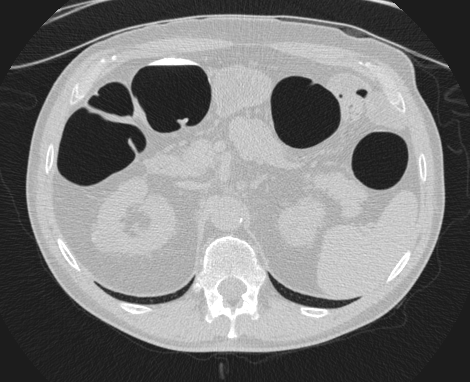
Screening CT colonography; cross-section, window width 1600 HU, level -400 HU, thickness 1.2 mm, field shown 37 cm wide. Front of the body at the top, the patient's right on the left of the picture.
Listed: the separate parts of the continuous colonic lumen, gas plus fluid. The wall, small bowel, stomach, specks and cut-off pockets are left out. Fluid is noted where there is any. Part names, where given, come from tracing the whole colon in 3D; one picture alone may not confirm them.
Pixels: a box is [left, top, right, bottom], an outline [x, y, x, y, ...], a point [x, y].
Position: prone (face down), as the fluid layers on the front side.
Height: about 14 cm above the top of the iliac crests. The open lumen of the colon shows in 5 places.
Colon, on the patient's right, at [58, 108, 145, 184]: 4.9 cm wide. Colon, on the patient's right, at [89, 83, 132, 115]: 2.3 cm wide. Colon, on the patient's right, at [132, 58, 210, 131]: 4.8 cm wide, 5% of it is fluid, contrast-tagged, about 780 HU, up to 7 mm deep, fluid at [149, 58, 197, 66]. Colon, on the patient's left, at [271, 77, 339, 147]: 4.8 cm wide. Colon, on the patient's left, at [352, 132, 407, 188]: 4.2 cm wide.